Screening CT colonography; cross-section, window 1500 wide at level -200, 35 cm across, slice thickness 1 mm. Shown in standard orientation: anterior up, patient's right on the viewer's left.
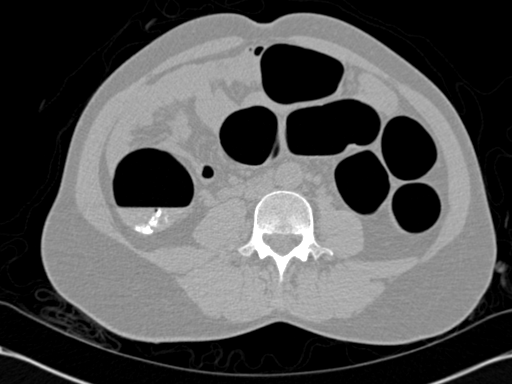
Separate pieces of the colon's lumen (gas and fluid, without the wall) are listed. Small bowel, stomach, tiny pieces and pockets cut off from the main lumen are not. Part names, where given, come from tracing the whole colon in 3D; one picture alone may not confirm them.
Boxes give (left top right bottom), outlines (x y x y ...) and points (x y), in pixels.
Patient supine (lying on the back): fluid settles along the back wall.
Level: about 2 cm above the iliac crests. Colon lumen: 7 pieces.
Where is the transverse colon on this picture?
Near the midline, (261 44 342 103), 3.8 cm wide, filled with gas; on the patient's left, (382 116 436 179), 3.5 cm wide, gas only.
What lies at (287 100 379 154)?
Sigmoid colon, 3.4 cm wide, no fluid.
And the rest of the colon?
Ascending colon, on the patient's right, (113 149 192 232), 5.1 cm wide, fluid fills about 25%, about 100 HU, up to 19 mm deep, fluid at (117 205 189 232).
Sigmoid colon, near the midline, (220 106 276 164), 3.6 cm wide, filled with gas.
Sigmoid colon, on the patient's left, (335 151 389 213), 3.4 cm wide, filled with gas.
Descending colon, on the patient's left, (392 183 439 231), 3.1 cm wide, gas-filled, no fluid.